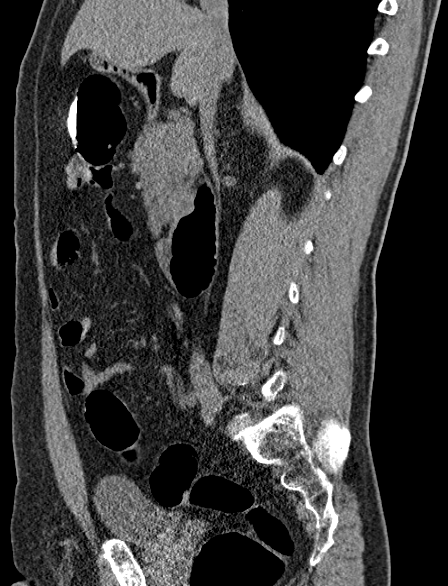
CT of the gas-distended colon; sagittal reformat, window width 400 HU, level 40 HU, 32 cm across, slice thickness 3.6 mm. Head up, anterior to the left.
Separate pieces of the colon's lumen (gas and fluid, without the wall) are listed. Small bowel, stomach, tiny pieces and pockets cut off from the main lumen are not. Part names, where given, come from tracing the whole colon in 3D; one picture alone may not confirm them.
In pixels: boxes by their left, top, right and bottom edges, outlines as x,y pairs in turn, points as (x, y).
Position: prone, as the fluid layers on the anterior side.
The plane lies 3 cm right of the midline. Colon lumen: 6 pieces.
Loop of colon at (l=68, t=77, r=124, b=163): 3.5 cm wide, 10% of it is fluid, contrast-tagged, about 820 HU, up to 8 mm deep, fluid at (l=68, t=99, r=78, b=143). Loop of colon at (l=86, t=392, r=136, b=449): 2.7 cm wide, gas only. Loop of colon at (l=151, t=446, r=195, b=504): 2.3 cm wide, filled with gas. Loop of colon at (l=192, t=478, r=251, b=511): 2.0 cm wide, filled with gas. Rectum at (l=192, t=534, r=280, b=585): 3.5 cm wide, gas only. Rectum at outline (253,511,259,511,266,518,267,516,268,518,278,522,286,533,285,536,289,542,289,548,286,551,275,548,261,537,257,526,257,520,252,518,250,515): 1.6 cm wide, gas-filled, no fluid.